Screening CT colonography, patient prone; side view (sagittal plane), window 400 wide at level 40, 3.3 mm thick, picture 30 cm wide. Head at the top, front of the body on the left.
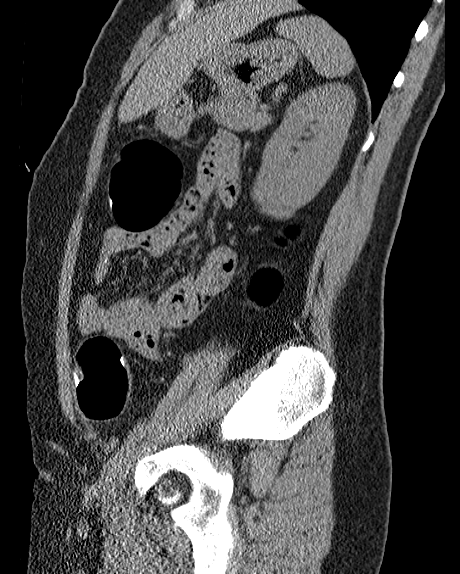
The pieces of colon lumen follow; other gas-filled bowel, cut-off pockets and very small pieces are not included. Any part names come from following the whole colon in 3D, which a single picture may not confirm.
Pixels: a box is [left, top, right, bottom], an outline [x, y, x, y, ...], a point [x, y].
The plane lies 6 cm left of the midline. 3 separate pieces of colon lumen.
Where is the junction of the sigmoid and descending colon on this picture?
[78, 338, 126, 418], 2.9 cm wide, gas-filled; some tagged residue lies along the wall.
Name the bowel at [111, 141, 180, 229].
Transverse colon, 3.8 cm wide, gas only.
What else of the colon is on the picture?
Descending colon, [252, 273, 278, 300], 1.4 cm wide, gas-filled, no fluid.